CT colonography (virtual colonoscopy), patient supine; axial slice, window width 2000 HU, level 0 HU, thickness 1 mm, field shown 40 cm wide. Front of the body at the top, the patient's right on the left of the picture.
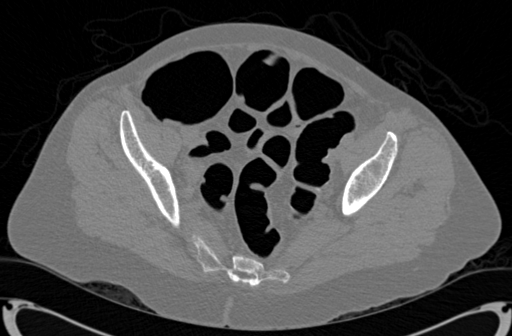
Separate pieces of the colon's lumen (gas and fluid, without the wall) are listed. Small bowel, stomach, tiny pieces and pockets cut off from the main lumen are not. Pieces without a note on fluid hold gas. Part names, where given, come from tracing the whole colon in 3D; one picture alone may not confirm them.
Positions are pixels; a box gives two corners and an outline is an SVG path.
Level: about 10 cm below the top of the iliac crests. The open lumen of the colon shows in 9 places.
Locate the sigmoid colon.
Near the midline, outline M257 158L271 168L275 178L266 186L253 181L248 187L263 193L266 203L264 214L268 220L263 232L266 234L274 229L279 237L270 252L263 256L254 252L245 241L235 207L240 175L244 167Z, 2.4 cm wide; on the patient's left, x1=263 y1=136 x2=289 y2=166, 1.8 cm wide; on the patient's left, x1=291 y1=188 x2=315 y2=212, 1.6 cm wide; on the patient's left, outline M337 112L348 113L352 117L353 128L345 132L334 147H328L326 154L320 159L328 166V179L320 185L296 179L294 170L300 164L296 158L300 135L309 124L325 118L331 119Z, 2.4 cm wide.
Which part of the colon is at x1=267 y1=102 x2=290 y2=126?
Transverse colon, 1.4 cm wide.
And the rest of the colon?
Cecum, on the patient's right, x1=142 y1=51 x2=232 y2=123, 5.0 cm wide.
Rectosigmoid region, near the midline, x1=201 y1=164 x2=232 y2=208, 2.1 cm wide.
Transverse colon, near the midline, x1=236 y1=50 x2=288 y2=110, 3.2 cm wide.
Transverse colon, on the patient's left, x1=293 y1=68 x2=343 y2=119, 3.2 cm wide.